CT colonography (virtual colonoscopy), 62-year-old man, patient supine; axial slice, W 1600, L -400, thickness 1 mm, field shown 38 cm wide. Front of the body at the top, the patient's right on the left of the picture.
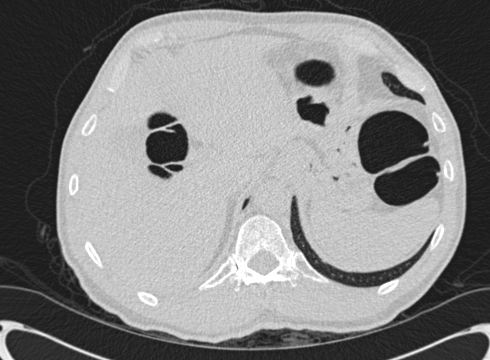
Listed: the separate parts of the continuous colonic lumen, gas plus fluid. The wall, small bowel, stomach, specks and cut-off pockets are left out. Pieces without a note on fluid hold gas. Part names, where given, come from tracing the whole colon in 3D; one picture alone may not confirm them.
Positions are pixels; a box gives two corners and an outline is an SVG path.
Level: about 15 cm above the top of the iliac crests. Colon lumen: 6 pieces.
1. Right colic (hepatic) flexure, on the patient's right: x1=146 y1=124 x2=187 y2=163; 2.4 cm wide.
2. Transverse colon near the right colic (hepatic) flexure, on the patient's right: x1=149 y1=114 x2=175 y2=128; 1.0 cm wide.
3. Right colic (hepatic) flexure, on the patient's right: x1=149 y1=165 x2=169 y2=177; 0.6 cm wide.
4. Transverse colon, on the patient's left: x1=296 y1=61 x2=332 y2=84; 1.8 cm wide.
5. Splenic flexure, on the patient's left: x1=358 y1=111 x2=427 y2=172; 4.0 cm wide.
6. Splenic flexure, on the patient's left: outline M424 157L433 158L439 168L435 171L437 181L427 192L403 204H390L378 195L374 186L379 176L400 170Z; 2.6 cm wide.